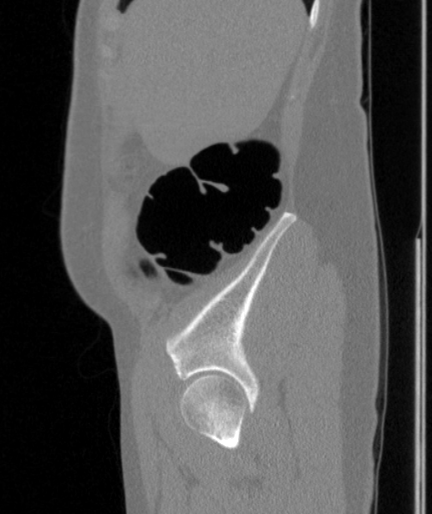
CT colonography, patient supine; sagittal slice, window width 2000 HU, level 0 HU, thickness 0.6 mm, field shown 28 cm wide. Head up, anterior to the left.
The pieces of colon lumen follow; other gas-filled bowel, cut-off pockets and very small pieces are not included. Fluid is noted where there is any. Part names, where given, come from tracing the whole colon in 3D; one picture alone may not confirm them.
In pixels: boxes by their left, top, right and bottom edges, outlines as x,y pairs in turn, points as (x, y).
The plane lies 9 cm right of the midline. 2 separate pieces of colon lumen.
1. Ascending colon: (l=137, t=141, r=280, b=272); 4.4 cm wide.
2. Ascending colon near the cecum: (l=167, t=271, r=188, b=282); 0.5 cm wide.